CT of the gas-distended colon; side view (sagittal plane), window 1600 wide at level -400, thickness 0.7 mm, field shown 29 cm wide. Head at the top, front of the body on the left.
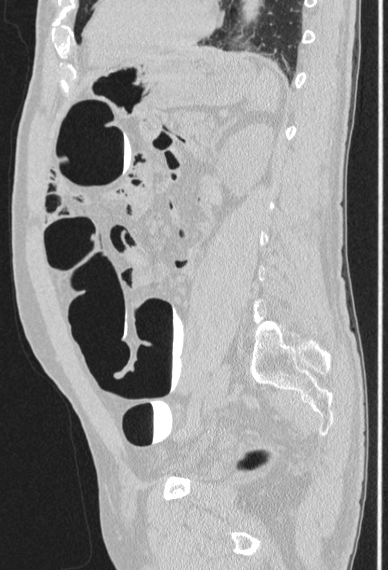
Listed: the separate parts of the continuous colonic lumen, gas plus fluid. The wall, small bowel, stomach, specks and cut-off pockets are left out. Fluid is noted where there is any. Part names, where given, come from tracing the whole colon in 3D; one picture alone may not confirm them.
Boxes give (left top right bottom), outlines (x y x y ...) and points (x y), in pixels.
The fluid lies against the back wall of the bowel, so the patient is supine (face up).
The plane lies 4 cm left of the midline. The open lumen of the colon shows in 5 places.
Sigmoid colon at (44 218 94 269): 3.3 cm wide. Transverse colon at (56 100 130 184): 4.3 cm wide, about 5% fluid, contrast-tagged, about 1130 HU, up to 6 mm deep, fluid at (123 137 130 170). Sigmoid colon at outline (97 253 111 264 123 298 120 339 128 347 129 356 122 368 112 374 115 379 135 370 141 345 153 345 137 333 136 310 150 298 175 309 182 326 180 371 175 387 163 396 127 398 102 388 72 334 70 305 86 292 75 289 72 278 75 270): 4.0 cm wide, fluid fills about 5%, tagged (1080 HU), up to 10 mm deep, fluid at (170 312 182 389). Sigmoid colon at (123 401 171 445): 3.1 cm wide, about 40% fluid, tagged (1050 HU), up to 17 mm deep, fluid at (149 401 171 443). Rectum at (240 453 264 468): 1.0 cm wide.